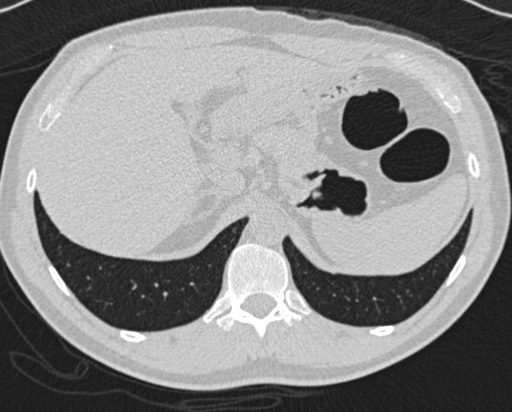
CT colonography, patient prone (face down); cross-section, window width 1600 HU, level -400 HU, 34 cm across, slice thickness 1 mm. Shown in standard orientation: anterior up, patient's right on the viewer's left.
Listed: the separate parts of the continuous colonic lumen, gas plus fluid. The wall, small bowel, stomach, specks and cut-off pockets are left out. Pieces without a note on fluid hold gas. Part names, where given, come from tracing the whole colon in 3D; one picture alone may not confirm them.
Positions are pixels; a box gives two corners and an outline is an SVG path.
Level: about 15 cm above the top of the iliac crests. The open lumen of the colon shows in 2 places.
1. Left colic (splenic) flexure, on the patient's left: x1=342 y1=89 x2=406 y2=149; 3.5 cm wide.
2. Descending colon near the left colic (splenic) flexure, on the patient's left: x1=381 y1=129 x2=448 y2=181; 3.2 cm wide.